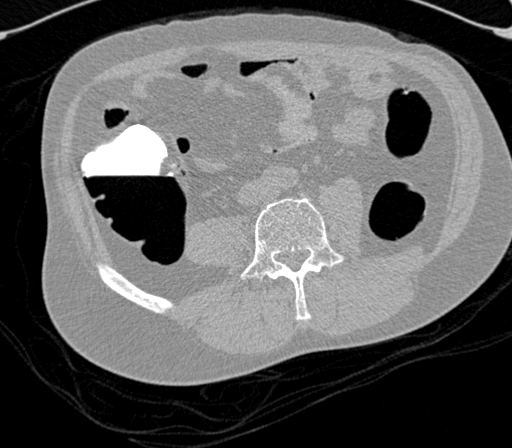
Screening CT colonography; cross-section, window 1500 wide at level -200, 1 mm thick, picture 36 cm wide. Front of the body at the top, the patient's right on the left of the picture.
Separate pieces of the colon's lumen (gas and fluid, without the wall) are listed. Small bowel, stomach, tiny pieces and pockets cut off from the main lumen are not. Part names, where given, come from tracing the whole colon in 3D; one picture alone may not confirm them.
Positions are pixels; a box gives two corners and an outline is an SVG path.
Position: prone (face down), as the fluid layers on the front side.
The slice lies at the iliac crests. Colon lumen: 3 pieces.
Loop of colon, on the patient's right, at outline M134 124H141L158 136L161 176L166 178L171 173L184 197L182 251L170 263L148 258L142 250L144 238L130 240L116 231L113 218L104 216L96 207V202L106 195L103 192L92 196L85 184L86 154Z: 4.9 cm wide, 35% of it is fluid, tagged (970 HU), up to 39 mm deep, fluid at x1=85 y1=124 x2=161 y2=178. Loop of colon, on the patient's left, at x1=369 y1=182 x2=424 y2=239: 3.4 cm wide, gas-filled, no fluid. Loop of colon, on the patient's left, at x1=386 y1=89 x2=430 y2=156: 2.9 cm wide, gas only.